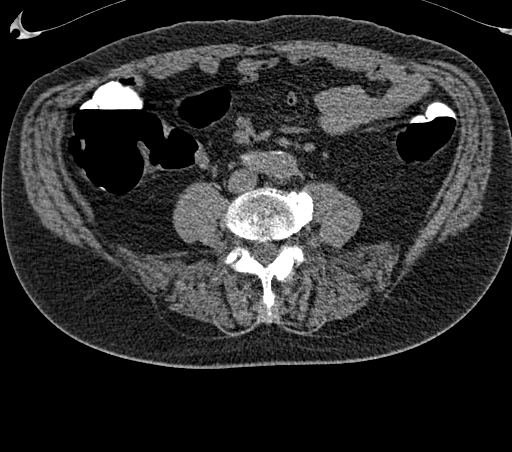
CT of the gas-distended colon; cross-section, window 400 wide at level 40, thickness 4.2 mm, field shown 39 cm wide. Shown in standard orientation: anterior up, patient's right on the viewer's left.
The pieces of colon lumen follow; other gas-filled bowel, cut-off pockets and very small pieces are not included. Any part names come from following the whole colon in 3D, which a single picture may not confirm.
Pixels: a box is [left, top, right, bottom], an outline [x, y, x, y, ...], a point [x, y].
Patient prone (face down): fluid settles along the anterior wall.
The slice lies at the iliac crests. Colon lumen: 3 pieces.
1. Colon, on the patient's right: outline [110, 82, 131, 90, 140, 103, 140, 111, 158, 121, 165, 147, 172, 131, 189, 136, 196, 145, 191, 152, 192, 161, 176, 167, 163, 166, 162, 159, 152, 160, 152, 150, 138, 138, 134, 146, 140, 156, 141, 171, 136, 182, 126, 190, 110, 190, 95, 183, 71, 150, 71, 141, 77, 141, 78, 153, 85, 152, 86, 137, 75, 130, 77, 113, 101, 86]; 4.6 cm wide; 15% of it is fluid, tagged bright, near 800 HU, up to 22 mm deep, fluid at [81, 82, 140, 110].
2. Colon, on the patient's right: [183, 91, 227, 126]; 2.1 cm wide; filled with gas.
3. Colon, on the patient's left: outline [434, 103, 446, 106, 453, 113, 450, 134, 428, 156, 407, 159, 400, 152, 399, 138, 406, 133, 411, 121, 422, 116]; 2.8 cm wide; 25% of it is fluid, contrast-tagged, about 730 HU, up to 17 mm deep, fluid at [411, 103, 454, 124].